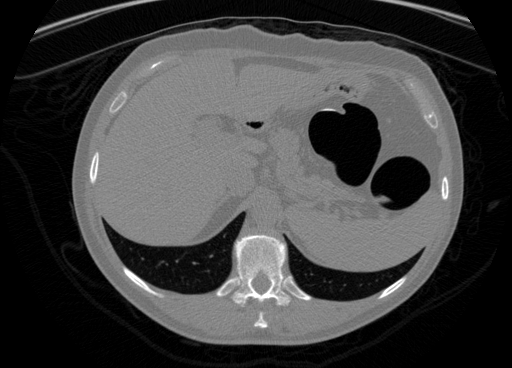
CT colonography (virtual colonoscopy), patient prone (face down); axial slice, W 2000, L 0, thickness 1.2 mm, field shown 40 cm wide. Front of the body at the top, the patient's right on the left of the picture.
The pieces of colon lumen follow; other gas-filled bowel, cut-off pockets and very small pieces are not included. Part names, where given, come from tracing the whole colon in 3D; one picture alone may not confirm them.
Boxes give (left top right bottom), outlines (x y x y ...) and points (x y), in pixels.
The slice lies about 17 cm above the top of the iliac crests. The open lumen of the colon shows in 2 places.
1. Splenic flexure running into the transverse colon, on the patient's left: (309 103 380 185); 4.4 cm wide; gas-filled; some tagged residue lies along the wall.
2. Descending colon near the splenic flexure, on the patient's left: (371 157 429 209); 3.5 cm wide; gas only.